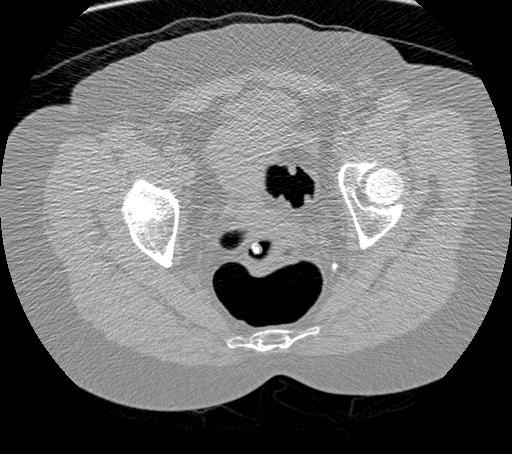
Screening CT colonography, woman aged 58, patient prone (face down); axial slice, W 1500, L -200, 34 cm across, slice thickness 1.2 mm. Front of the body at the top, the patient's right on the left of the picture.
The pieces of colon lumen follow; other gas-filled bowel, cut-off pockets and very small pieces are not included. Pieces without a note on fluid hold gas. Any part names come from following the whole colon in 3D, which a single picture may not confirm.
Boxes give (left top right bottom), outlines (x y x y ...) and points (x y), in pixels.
The slice lies about 10 cm below the iliac crests. The open lumen of the colon shows in 4 places.
| Part | Side | Place | Width | Content |
| --- | --- | --- | --- | --- |
| loop of colon | near the midline | (213 262 321 326) | 3.4 cm | gas |
| loop of colon | near the midline | (222 234 239 247) | 0.5 cm | gas |
| rectum | near the midline | (249 241 269 257) | 0.4 cm | gas-filled; some tagged residue lies along the wall |
| loop of colon | on the patient's left | outline (272 166 286 169 290 176 296 175 298 167 312 180 312 193 307 192 303 194 303 203 301 205 297 207 293 206 283 193 274 196 269 192 267 189 267 177 269 176 267 172) | 1.6 cm | gas |